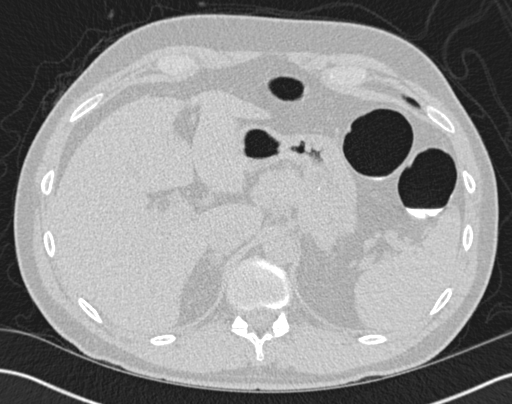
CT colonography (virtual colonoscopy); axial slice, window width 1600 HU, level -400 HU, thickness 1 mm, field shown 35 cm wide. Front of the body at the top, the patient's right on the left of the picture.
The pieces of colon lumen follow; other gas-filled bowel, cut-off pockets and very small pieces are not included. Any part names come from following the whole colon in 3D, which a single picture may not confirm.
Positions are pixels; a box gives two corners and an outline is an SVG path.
Patient supine (face up): fluid settles along the posterior wall.
The slice lies about 16 cm above the top of the iliac crests. The open lumen of the colon shows in 3 places.
Transverse colon, near the midline, at x1=270 y1=78 x2=302 y2=99: 1.5 cm wide, gas only. Transverse colon, on the patient's left, at x1=343 y1=109 x2=412 y2=175: 4.1 cm wide, gas only. Descending colon near the splenic flexure, on the patient's left, at x1=398 y1=149 x2=455 y2=217: 3.5 cm wide, about 10% fluid, tagged bright, near 930 HU, up to 8 mm deep, fluid at x1=407 y1=206 x2=441 y2=217.